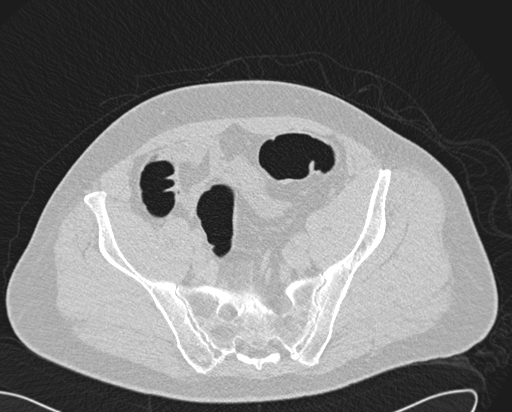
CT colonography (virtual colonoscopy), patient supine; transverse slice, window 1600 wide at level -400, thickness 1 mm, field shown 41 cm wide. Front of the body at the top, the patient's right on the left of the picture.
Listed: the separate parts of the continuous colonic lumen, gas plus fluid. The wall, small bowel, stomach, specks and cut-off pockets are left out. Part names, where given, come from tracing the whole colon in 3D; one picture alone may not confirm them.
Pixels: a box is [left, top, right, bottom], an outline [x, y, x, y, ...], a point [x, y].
Height: about 8 cm below the iliac crests. The open lumen of the colon shows in 3 places.
1. Colonic loop, on the patient's right: [140, 161, 173, 216]; 2.0 cm wide; no fluid.
2. Colonic loop, near the midline: [197, 185, 232, 255]; 2.8 cm wide; filled with gas.
3. Colonic loop, on the patient's left: [259, 134, 333, 179]; 3.5 cm wide; no fluid.